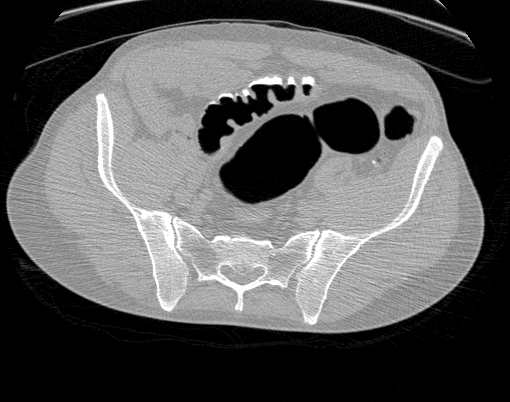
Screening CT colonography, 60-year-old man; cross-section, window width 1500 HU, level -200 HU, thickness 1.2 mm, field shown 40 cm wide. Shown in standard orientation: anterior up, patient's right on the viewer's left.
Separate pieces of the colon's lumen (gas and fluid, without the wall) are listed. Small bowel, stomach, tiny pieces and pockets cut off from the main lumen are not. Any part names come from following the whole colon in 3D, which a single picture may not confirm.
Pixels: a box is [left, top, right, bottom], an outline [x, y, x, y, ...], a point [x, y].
The fluid lies against the front wall of the bowel, so the patient is prone (lying on the front).
Level: about 6 cm below the iliac crests. 4 separate pieces of colon lumen.
Sigmoid colon, near the midline, at outline [272, 77, 283, 80, 291, 77, 295, 81, 291, 98, 280, 100, 269, 87, 266, 90, 266, 99, 272, 105, 259, 115, 252, 111, 251, 119, 242, 124, 233, 118, 227, 118, 225, 123, 233, 130, 218, 139, 218, 148, 205, 151, 200, 143, 199, 130, 204, 127, 202, 119, 212, 102, 221, 105, 219, 95, 241, 93, 240, 100, 248, 104, 247, 89, 249, 97, 257, 99, 250, 83]: 1.8 cm wide, fluid fills about 15%, contrast-tagged, about 820 HU, up to 9 mm deep, fluid at [249, 77, 295, 88] and [218, 93, 241, 101]. Sigmoid colon near the rectum, near the midline, at outline [348, 99, 366, 104, 375, 115, 378, 137, 370, 148, 362, 152, 337, 150, 318, 135, 319, 156, 303, 178, 264, 200, 248, 202, 223, 183, 221, 168, 265, 123, 279, 116, 295, 115, 305, 116, 314, 127, 313, 112, 317, 108]: 5.1 cm wide, gas-filled, no fluid. Sigmoid colon, on the patient's left, at [301, 77, 312, 94]: 0.9 cm wide, fluid fills about 65%, tagged bright, near 960 HU, up to 7 mm deep, fluid at [301, 77, 312, 85]. Sigmoid colon, on the patient's left, at [385, 107, 413, 138]: 2.1 cm wide, gas-filled, no fluid.